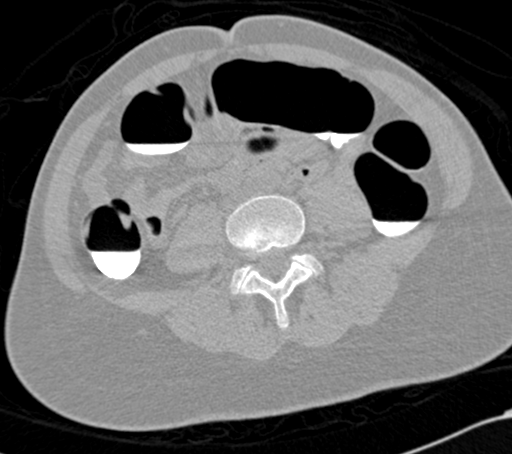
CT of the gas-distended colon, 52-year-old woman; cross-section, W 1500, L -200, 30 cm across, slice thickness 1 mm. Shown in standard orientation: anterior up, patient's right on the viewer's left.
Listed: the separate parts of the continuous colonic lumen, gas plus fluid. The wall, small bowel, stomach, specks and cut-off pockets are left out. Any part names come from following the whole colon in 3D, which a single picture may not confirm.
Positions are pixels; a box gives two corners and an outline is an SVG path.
Patient supine (face up): fluid settles along the posterior wall.
Height: about 1 cm above the iliac crests. The open lumen of the colon shows in 5 places.
1. Colonic loop, on the patient's right: x1=87 y1=200 x2=139 y2=278; 2.7 cm wide; 40% of it is fluid, tagged bright, near 2100 HU, up to 18 mm deep, fluid at x1=91 y1=248 x2=139 y2=278.
2. Colonic loop, on the patient's right: x1=121 y1=83 x2=190 y2=154; 3.4 cm wide; 15% of it is fluid, contrast-tagged, about 1000 HU, up to 9 mm deep, fluid at x1=126 y1=140 x2=187 y2=154.
3. Colonic loop, across the midline: x1=212 y1=60 x2=373 y2=147; 3.9 cm wide; fluid fills about 5%, tagged bright, near 1340 HU, fluid at x1=310 y1=130 x2=360 y2=147.
4. Colonic loop, on the patient's left: outline M366 153H372L405 174L424 191L425 210L419 222L403 234L385 235L372 221L373 211L355 175L356 161Z; 3.1 cm wide; 15% of it is fluid, contrast-tagged, about 920 HU, up to 11 mm deep, fluid at x1=372 y1=218 x2=419 y2=236.
5. Colonic loop, on the patient's left: x1=373 y1=121 x2=429 y2=168; 2.4 cm wide; gas only.